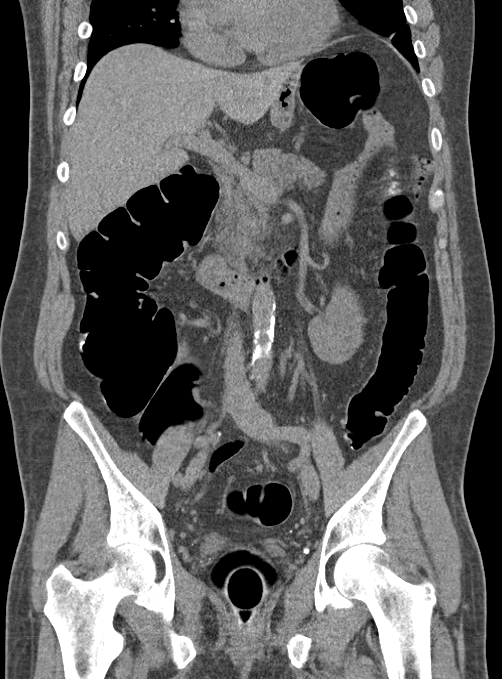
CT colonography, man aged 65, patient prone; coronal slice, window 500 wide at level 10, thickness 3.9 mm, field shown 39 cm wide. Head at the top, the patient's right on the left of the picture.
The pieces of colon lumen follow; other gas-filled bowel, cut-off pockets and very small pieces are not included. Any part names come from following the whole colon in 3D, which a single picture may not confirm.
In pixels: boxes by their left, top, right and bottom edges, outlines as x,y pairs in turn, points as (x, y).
Colon lumen: 9 pieces.
1. Ascending colon near the cecum, on the patient's right: outline (185,167,211,178,217,197,196,242,180,238,182,250,162,259,151,278,133,272,146,284,134,289,143,295,135,306,141,311,147,299,154,303,151,323,161,310,170,313,175,352,142,408,120,415,103,391,109,377,93,373,84,358,91,331,81,330,82,321,88,297,99,300,100,294,86,291,81,272,92,269,79,267,78,251,94,232,110,240,99,226,120,208,141,226,129,200,155,186,169,204,161,182,182,176); 5.5 cm wide; gas, with bright residue at its wall.
2. Cecum, on the patient's right: outline (183,368,193,373,193,377,187,381,190,384,188,392,197,408,191,414,169,421,159,430,152,442,141,427,142,418,165,381,175,371); 2.8 cm wide; filled with gas.
3. Rectum, near the midline: (l=230, t=570, r=260, b=606); 2.4 cm wide; gas-filled, no fluid.
4. Sigmoid colon, near the midline: (l=248, t=487, r=258, b=513); 0.7 cm wide; no fluid.
5. Sigmoid colon, near the midline: (l=260, t=484, r=290, b=523); 2.1 cm wide; gas-filled, no fluid.
6. Left colic (splenic) flexure running into the transverse colon, on the patient's left: (l=301, t=53, r=377, b=127); 3.4 cm wide; gas-filled, no fluid.
7. Descending colon near the sigmoid colon, on the patient's left: outline (410,245,421,252,424,264,410,279,425,275,427,281,422,346,417,348,420,358,414,364,411,382,391,406,392,410,387,414,377,408,373,410,376,419,385,419,381,430,363,436,348,426,349,409,353,398,365,393,378,370,389,322,388,296,399,286,392,283,383,287,380,272,390,250); 3.0 cm wide; gas only.
8. Descending colon, on the patient's left: (l=389, t=197, r=409, b=215); 1.4 cm wide; filled with gas.
9. Descending colon, on the patient's left: (l=390, t=224, r=413, b=242); 1.4 cm wide; gas only.